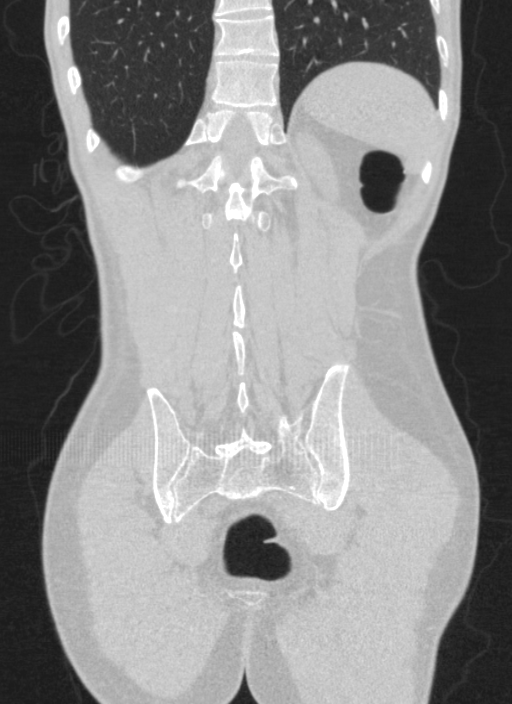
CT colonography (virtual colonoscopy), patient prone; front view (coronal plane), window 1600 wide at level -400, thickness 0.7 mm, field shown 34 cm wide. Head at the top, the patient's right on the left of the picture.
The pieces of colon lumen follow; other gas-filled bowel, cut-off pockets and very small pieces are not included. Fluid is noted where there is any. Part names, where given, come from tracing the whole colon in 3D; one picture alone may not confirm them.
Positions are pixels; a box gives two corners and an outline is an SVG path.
The open lumen of the colon shows in 2 places.
1. Rectum near the sigmoid colon, near the midline: x1=225 y1=516 x2=288 y2=579; 2.7 cm wide.
2. Descending colon, on the patient's left: x1=361 y1=151 x2=403 y2=211; 2.7 cm wide.